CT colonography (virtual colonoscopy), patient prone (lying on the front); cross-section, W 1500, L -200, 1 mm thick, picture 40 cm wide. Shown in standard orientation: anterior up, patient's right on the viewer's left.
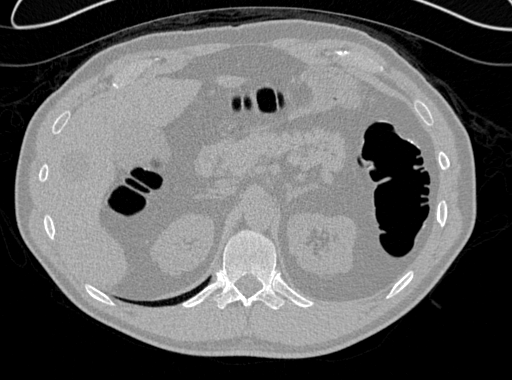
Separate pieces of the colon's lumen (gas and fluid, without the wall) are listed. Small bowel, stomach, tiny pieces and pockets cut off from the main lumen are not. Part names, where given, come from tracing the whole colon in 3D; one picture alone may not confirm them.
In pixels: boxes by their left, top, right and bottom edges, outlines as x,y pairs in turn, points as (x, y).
Level: about 18 cm above the iliac crests. The open lumen of the colon shows in 5 places.
1. Hepatic flexure, on the patient's right: (l=109, t=186, r=144, b=214); 1.9 cm wide; no fluid.
2. Hepatic flexure, on the patient's right: (l=126, t=179, r=148, b=191); 0.4 cm wide; no fluid.
3. Hepatic flexure, on the patient's right: outline (137,168,141,168,144,171,152,172,158,175,161,178,159,186,156,188,150,187,132,175,131,172); 1.1 cm wide; no fluid.
4. Transverse colon, near the midline: (l=257, t=89, r=275, b=111); 1.4 cm wide; filled with gas.
5. Descending colon running into the splenic flexure, on the patient's left: outline (374,123,391,125,395,134,418,149,415,158,421,158,422,163,413,164,412,168,422,168,419,171,427,172,429,178,423,184,428,193,419,195,427,199,419,203,421,207,428,206,427,215,410,249,399,256,389,253,380,241,380,235,387,232,379,227,375,205,378,185,392,177,373,180,370,171,376,169,374,161,362,156,365,133); 3.5 cm wide; no fluid.